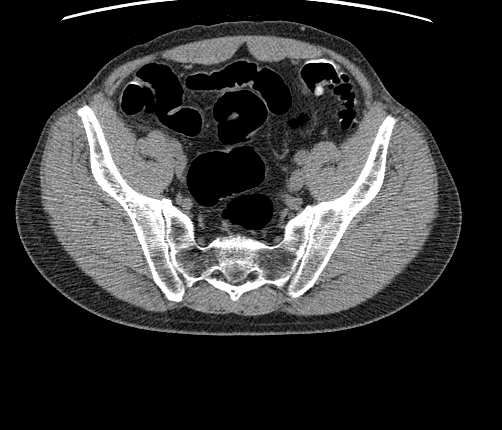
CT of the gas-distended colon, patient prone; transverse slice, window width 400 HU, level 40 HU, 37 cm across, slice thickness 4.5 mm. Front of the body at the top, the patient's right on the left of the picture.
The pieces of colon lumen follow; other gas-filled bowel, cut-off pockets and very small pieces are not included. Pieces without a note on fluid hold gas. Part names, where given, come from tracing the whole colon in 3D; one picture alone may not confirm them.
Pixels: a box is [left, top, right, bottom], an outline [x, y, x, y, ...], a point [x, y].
Level: about 8 cm below the iliac crests. 5 separate pieces of colon lumen.
1. Sigmoid colon, near the midline: [189, 149, 263, 203]; 3.2 cm wide.
2. Sigmoid colon, near the midline: outline [243, 91, 252, 94, 262, 103, 265, 117, 261, 123, 252, 127, 241, 137, 245, 140, 229, 141, 222, 137, 221, 128, 229, 124, 239, 124, 244, 120, 244, 117, 235, 108, 229, 108, 222, 114, 218, 114, 216, 107, 226, 94]; 1.7 cm wide.
3. Upper rectum or lowest sigmoid colon, near the midline: [230, 197, 269, 225]; 2.0 cm wide.
4. Sigmoid colon, on the patient's left: [302, 59, 334, 83]; 1.5 cm wide; fluid fills about 15%, tagged (440 HU), up to 4 mm deep, fluid at [310, 59, 330, 64].
5. Sigmoid colon, on the patient's left: [342, 113, 352, 128]; 0.4 cm wide.